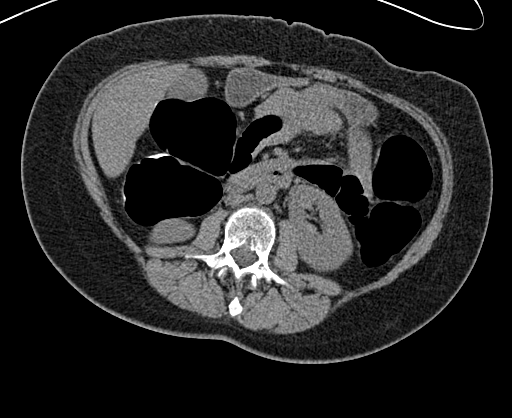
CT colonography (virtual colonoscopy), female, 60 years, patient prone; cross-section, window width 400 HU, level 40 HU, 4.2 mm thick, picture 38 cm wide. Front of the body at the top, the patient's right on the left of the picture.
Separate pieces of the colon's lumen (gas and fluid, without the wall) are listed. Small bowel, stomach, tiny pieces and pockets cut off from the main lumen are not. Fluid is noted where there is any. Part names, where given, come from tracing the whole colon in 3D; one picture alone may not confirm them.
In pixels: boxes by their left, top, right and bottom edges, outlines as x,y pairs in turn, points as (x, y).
Height: about 7 cm above the top of the iliac crests. The open lumen of the colon shows in 4 places.
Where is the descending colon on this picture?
On the patient's left, outline (383,204,393,204,413,210,419,217,419,223,410,238,396,251,379,248,378,250,387,257,379,263,371,264,363,257,363,245,358,232,364,223,366,230,371,228,372,212), 3.1 cm wide.
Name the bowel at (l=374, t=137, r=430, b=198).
Transverse colon, 3.5 cm wide.
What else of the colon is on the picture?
Ascending colon near the hepatic flexure, on the patient's right, (l=125, t=157, r=221, b=224), 4.1 cm wide, gas-filled; some tagged residue lies along the wall.
Transverse colon running into the hepatic flexure, on the patient's right, (l=151, t=99, r=235, b=174), 4.5 cm wide.